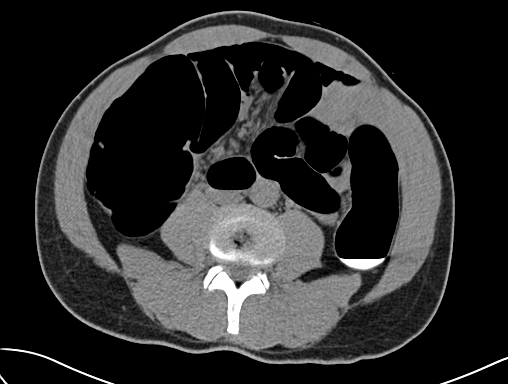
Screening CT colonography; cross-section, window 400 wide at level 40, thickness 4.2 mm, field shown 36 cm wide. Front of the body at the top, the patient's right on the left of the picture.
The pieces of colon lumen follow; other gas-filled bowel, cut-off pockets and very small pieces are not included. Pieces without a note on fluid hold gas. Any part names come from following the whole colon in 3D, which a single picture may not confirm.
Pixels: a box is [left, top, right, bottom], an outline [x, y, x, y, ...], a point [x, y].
Patient supine (lying on the back): fluid settles along the posterior wall.
The slice lies about 2 cm above the top of the iliac crests. The open lumen of the colon shows in 3 places.
1. Cecum, on the patient's right: [87, 56, 203, 207]; 5.6 cm wide.
2. Cecum near the ascending colon, on the patient's right: outline [170, 206, 172, 207, 167, 215, 156, 226, 139, 234, 129, 234, 124, 232, 117, 225, 114, 219, 116, 215, 122, 213, 160, 209]; 1.6 cm wide.
3. Descending colon, on the patient's left: [336, 127, 396, 268]; 3.7 cm wide; about 5% fluid, tagged (570 HU), up to 8 mm deep, fluid at [341, 257, 382, 268].